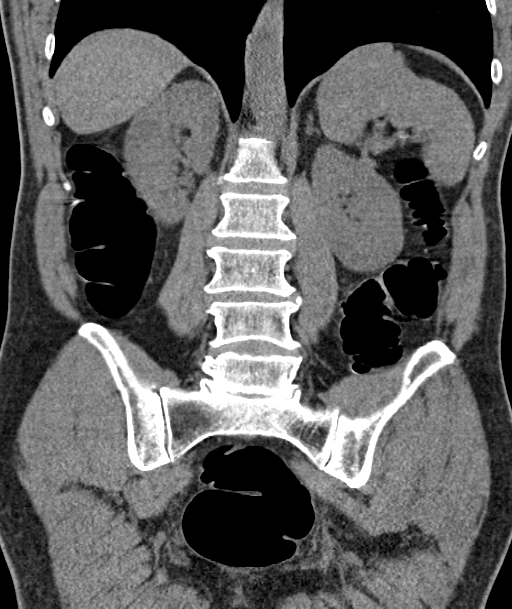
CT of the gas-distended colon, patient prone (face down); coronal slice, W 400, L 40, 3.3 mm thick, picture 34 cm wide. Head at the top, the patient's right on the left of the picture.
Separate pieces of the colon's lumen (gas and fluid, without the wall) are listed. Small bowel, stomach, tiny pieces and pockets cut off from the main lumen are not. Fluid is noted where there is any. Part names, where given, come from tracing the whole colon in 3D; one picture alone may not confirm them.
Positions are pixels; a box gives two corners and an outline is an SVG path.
Colon lumen: 6 pieces.
Ascending colon near the cecum, on the patient's right, at outline M78 146L94 147L110 156L151 225L145 275L135 297L121 312L108 313L96 306L89 286L120 290L126 287L111 280L87 278L78 266L79 254L112 248L106 242L74 247V210L91 201L87 196L76 195L78 184L74 175L90 176L96 172L71 165L70 152Z: 3.6 cm wide. Rectum, across the midline, at x1=184 y1=448 x2=312 y2=564: 4.4 cm wide. Descending colon near the sigmoid colon, on the patient's left, at outline M369 281L375 282L382 293L383 297H378L377 300L387 310L380 313L379 318L382 322L393 323L397 328L394 336L396 342L388 344L384 351H399L388 362H365L358 359L364 356L361 351L348 353L345 348L346 340L342 335V325L348 316L345 305Z: 2.7 cm wide. Descending colon, on the patient's left, at x1=385 y1=258 x2=435 y2=315: 2.7 cm wide. Descending colon, on the patient's left, at x1=398 y1=163 x2=423 y2=181: 1.1 cm wide. Descending colon, on the patient's left, at outline M421 182H427L428 184H430L431 190L429 193L431 196H433L434 199L432 203L429 204L437 205L438 207L432 212L424 213L423 215H416L418 211L422 210L425 207L414 206L412 204L416 201V197L413 196L412 198H406L405 196H403L402 191L403 188L408 187L409 185L420 184Z: 1.1 cm wide.